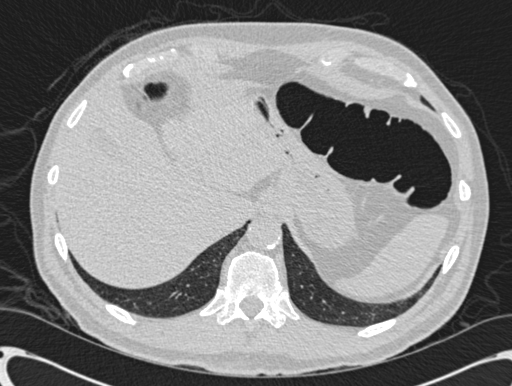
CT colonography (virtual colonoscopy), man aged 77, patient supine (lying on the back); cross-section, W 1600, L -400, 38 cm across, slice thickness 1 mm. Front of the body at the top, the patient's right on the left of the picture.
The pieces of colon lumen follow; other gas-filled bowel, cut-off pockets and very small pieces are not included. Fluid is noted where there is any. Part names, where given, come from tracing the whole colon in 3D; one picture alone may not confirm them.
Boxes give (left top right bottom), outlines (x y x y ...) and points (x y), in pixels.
Height: about 19 cm above the top of the iliac crests. Colon lumen: 2 pieces.
| Part | Side | Place | Width |
| --- | --- | --- | --- |
| loop of colon | on the patient's right | (145 83 165 97) | 0.9 cm |
| loop of colon | on the patient's left | outline (293 82 339 101 346 108 352 104 362 106 366 119 372 110 377 110 387 113 387 126 392 118 397 118 398 123 408 120 418 125 431 136 447 161 450 185 446 196 435 205 420 207 408 202 414 185 405 191 394 186 402 177 400 173 387 181 378 181 374 177 350 177 334 169 328 162 334 150 332 145 325 154 317 153 302 139 301 131 314 114 295 127 280 113 277 93 283 85) | 4.4 cm |
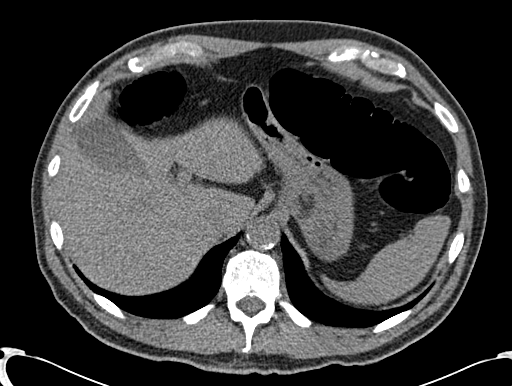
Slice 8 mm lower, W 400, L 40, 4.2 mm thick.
The open lumen of the colon shows in 2 places.
| Part | Side | Place | Width |
| --- | --- | --- | --- |
| loop of colon | on the patient's right | (121 73 182 122) | 3.0 cm |
| loop of colon | on the patient's left | outline (284 72 339 87 342 93 338 97 341 100 348 96 349 107 355 98 366 100 372 106 369 118 379 109 391 117 392 126 396 122 404 125 434 145 449 178 446 200 431 210 402 209 385 197 382 186 396 177 405 184 414 182 416 176 410 167 389 167 373 175 355 175 334 166 330 155 324 157 313 152 302 140 304 131 295 133 286 128 273 111 271 86) | 4.4 cm |
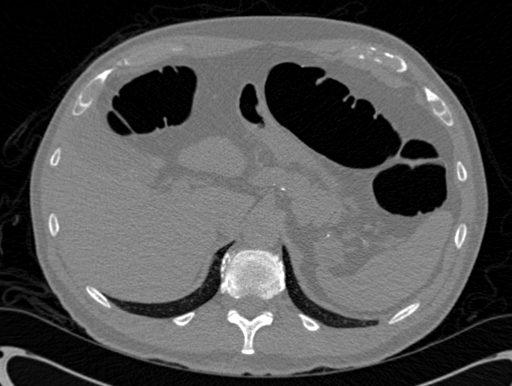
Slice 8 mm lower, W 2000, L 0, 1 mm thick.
Colon lumen: 5 pieces.
| Part | Side | Place | Width |
| --- | --- | --- | --- |
| loop of colon | on the patient's right | (108 112 130 134) | 0.8 cm |
| loop of colon | on the patient's right | (113 66 195 132) | 3.6 cm |
| loop of colon | on the patient's left | outline (282 63 323 70 314 84 327 79 342 84 348 93 341 100 353 97 352 109 357 100 367 101 374 111 372 118 381 115 397 134 400 144 395 153 373 166 347 166 315 150 281 124 268 106 265 85 270 71) | 4.3 cm |
| loop of colon | on the patient's left | (373 165 445 215) | 3.5 cm |
| loop of colon | on the patient's left | (401 140 436 158) | 1.3 cm |